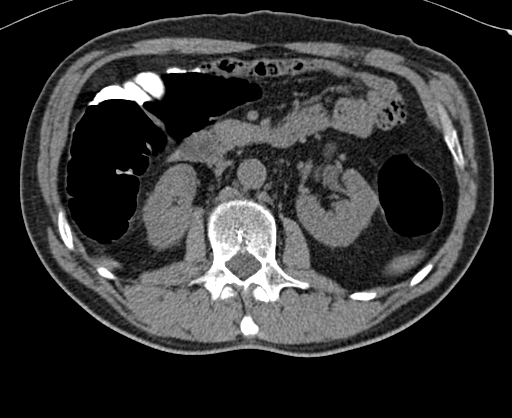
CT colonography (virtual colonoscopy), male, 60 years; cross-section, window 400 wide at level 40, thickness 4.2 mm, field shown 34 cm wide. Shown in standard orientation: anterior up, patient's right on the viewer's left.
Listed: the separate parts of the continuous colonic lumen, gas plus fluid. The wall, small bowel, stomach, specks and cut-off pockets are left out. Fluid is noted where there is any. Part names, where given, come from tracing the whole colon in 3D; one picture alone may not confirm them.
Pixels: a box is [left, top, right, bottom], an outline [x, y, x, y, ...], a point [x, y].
Patient prone: fluid settles along the front wall.
The slice lies about 9 cm above the top of the iliac crests. The open lumen of the colon shows in 3 places.
1. Ascending colon near the cecum, on the patient's right: outline [130, 84, 139, 88, 136, 105, 159, 133, 160, 141, 143, 139, 148, 152, 138, 153, 147, 159, 142, 172, 135, 172, 130, 165, 113, 169, 116, 176, 136, 179, 134, 208, 124, 219, 126, 227, 121, 233, 101, 240, 85, 232, 71, 207, 72, 200, 77, 198, 69, 192, 68, 180, 74, 134, 102, 89, 125, 88]; 4.3 cm wide; about 5% fluid, tagged (920 HU), up to 15 mm deep, fluid at [90, 84, 139, 106].
2. Transverse colon, on the patient's right: outline [194, 69, 202, 77, 246, 83, 257, 93, 217, 113, 208, 114, 198, 128, 179, 134, 172, 128, 169, 112, 172, 94, 168, 72]; 2.9 cm wide; under 5% fluid, tagged (330 HU), up to 4 mm deep, fluid at [168, 70, 184, 75].
3. Descending colon, on the patient's left: [380, 159, 440, 234]; 3.7 cm wide.